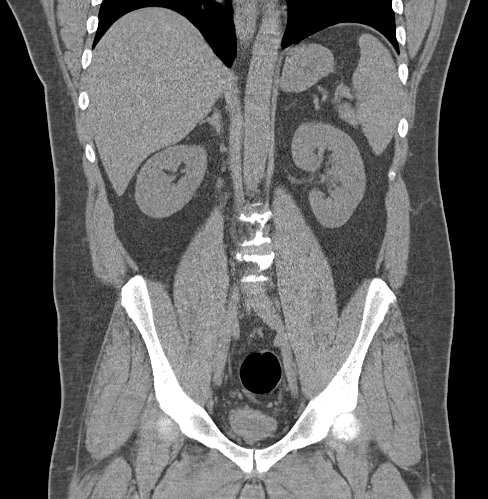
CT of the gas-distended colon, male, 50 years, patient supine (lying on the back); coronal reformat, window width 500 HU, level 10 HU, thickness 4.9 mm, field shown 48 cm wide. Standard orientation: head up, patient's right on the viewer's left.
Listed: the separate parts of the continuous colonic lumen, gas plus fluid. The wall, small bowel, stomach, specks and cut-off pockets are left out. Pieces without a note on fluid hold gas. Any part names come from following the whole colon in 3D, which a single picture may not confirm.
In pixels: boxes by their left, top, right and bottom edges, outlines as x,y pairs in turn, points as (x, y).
The open lumen of the colon shows in one place.
| Part | Side | Place | Width |
| --- | --- | --- | --- |
| upper rectum or lowest sigmoid colon | near the midline | (l=241, t=353, r=280, b=392) | 3.1 cm |